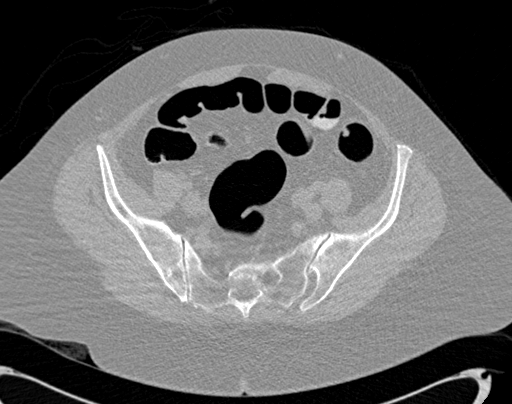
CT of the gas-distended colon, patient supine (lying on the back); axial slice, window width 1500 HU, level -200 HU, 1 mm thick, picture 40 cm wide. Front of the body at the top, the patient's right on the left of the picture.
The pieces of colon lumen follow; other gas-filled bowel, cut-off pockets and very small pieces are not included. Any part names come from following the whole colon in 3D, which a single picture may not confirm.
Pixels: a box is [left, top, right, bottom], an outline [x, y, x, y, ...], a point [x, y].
The slice lies about 7 cm below the top of the iliac crests. 3 separate pieces of colon lumen.
| Part | Side | Place | Width | Content |
| --- | --- | --- | --- | --- |
| sigmoid colon near the rectum | near the midline | outline [266, 150, 275, 152, 283, 161, 284, 180, 273, 197, 247, 206, 239, 215, 244, 219, 255, 211, 262, 217, 261, 224, 250, 232, 223, 227, 209, 202, 217, 177, 235, 162, 249, 160] | 3.6 cm | gas-filled, no fluid |
| sigmoid colon | on the patient's left | [277, 121, 308, 155] | 1.9 cm | gas-filled, no fluid |
| sigmoid colon | on the patient's left | [339, 123, 372, 161] | 2.1 cm | gas only |